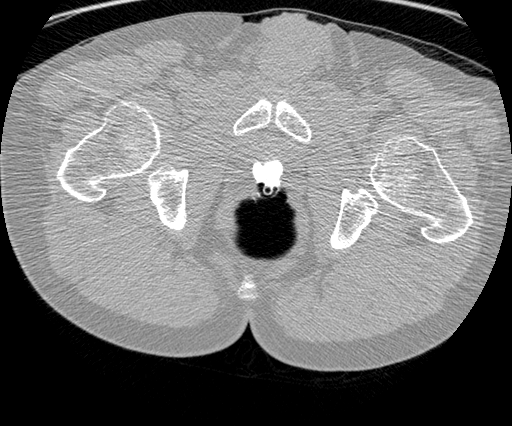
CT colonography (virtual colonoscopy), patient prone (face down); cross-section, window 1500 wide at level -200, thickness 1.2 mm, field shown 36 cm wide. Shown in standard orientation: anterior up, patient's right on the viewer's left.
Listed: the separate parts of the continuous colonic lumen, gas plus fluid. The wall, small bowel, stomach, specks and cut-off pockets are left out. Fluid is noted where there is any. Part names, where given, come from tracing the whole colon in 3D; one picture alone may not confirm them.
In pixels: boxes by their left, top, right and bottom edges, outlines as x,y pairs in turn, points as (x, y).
Level: about 16 cm below the top of the iliac crests. Colon lumen: 2 pieces.
1. Rectum, near the midline: (l=236, t=192, r=294, b=257); 3.4 cm wide.
2. Rectum, near the midline: (l=257, t=166, r=266, b=191); 0.7 cm wide; 90% of it is fluid, tagged (1200 HU), up to 12 mm deep, fluid at (l=257, t=166, r=266, b=183).